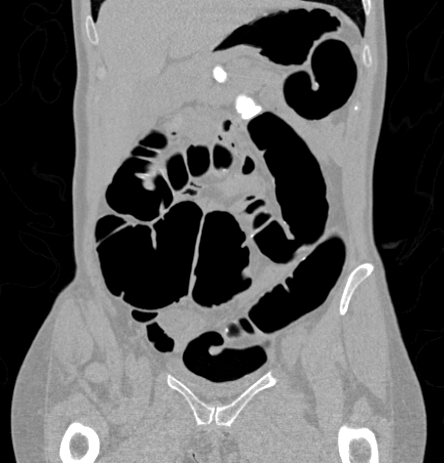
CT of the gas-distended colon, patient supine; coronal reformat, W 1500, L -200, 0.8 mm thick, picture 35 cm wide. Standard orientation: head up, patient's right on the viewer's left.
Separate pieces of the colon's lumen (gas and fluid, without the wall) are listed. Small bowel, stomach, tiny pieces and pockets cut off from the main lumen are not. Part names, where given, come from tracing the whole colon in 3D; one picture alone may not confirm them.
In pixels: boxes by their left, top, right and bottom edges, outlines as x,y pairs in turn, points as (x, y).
16 separate pieces of colon lumen.
| Part | Side | Place | Width | Content |
| --- | --- | --- | --- | --- |
| ascending colon | on the patient's right | outline (107,215,113,215,121,218,124,222,111,230,107,235,96,241,97,222,99,219) | 1.3 cm | no fluid |
| cecum near the ascending colon | on the patient's right | (l=97, t=201, r=201, b=308) | 4.6 cm | gas-filled, no fluid |
| transverse colon near the right colic (hepatic) flexure | on the patient's right | outline (133,157,148,162,144,166,144,172,133,173,141,180,145,190,152,192,156,189,155,179,159,175,171,193,172,199,168,206,165,207,162,199,158,206,158,214,150,220,118,212,107,202,107,188,114,175,126,160) | 2.9 cm | gas-filled, no fluid |
| transverse colon running into the right colic (hepatic) flexure | on the patient's right | (l=132, t=146, r=155, b=156) | 0.7 cm | no fluid |
| right colic (hepatic) flexure | on the patient's right | (l=140, t=132, r=165, b=148) | 1.2 cm | filled with gas |
| transverse colon | on the patient's right | (l=167, t=155, r=187, b=189) | 1.4 cm | gas only |
| sigmoid colon | near the midline | outline (207,332,215,332,222,338,221,344,209,345,207,351,210,355,217,355,224,349,243,350,259,346,264,351,265,361,256,369,230,380,213,381,196,374,186,366,183,354,191,341) | 2.4 cm | filled with gas |
| transverse colon | near the midline | (l=187, t=145, r=209, b=175) | 1.7 cm | filled with gas |
| cecum | near the midline | (l=192, t=211, r=250, b=306) | 3.6 cm | no fluid |
| transverse colon | near the midline | (l=212, t=66, r=226, b=80) | 0.9 cm | filled with fluid, tagged bright, near 1160 HU |
| transverse colon | near the midline | (l=214, t=145, r=231, b=167) | 1.2 cm | filled with gas |
| sigmoid colon | near the midline | (l=240, t=319, r=252, b=332) | 0.6 cm | filled with gas |
| transverse colon | on the patient's left | outline (266,112,282,120,305,143,325,185,327,213,322,233,315,241,300,245,285,262,264,254,254,239,272,221,282,228,287,240,295,239,277,200,275,177,264,157,267,150,258,148,248,129,250,121) | 3.9 cm | gas-filled; some tagged residue lies along the wall |
| sigmoid colon near the descending colon | on the patient's left | outline (332,238,342,242,344,259,324,300,283,327,270,332,261,330,249,317,252,307,278,285,289,293,286,280,293,278,294,270,320,244) | 3.1 cm | no fluid |
| transverse colon | on the patient's left | (l=254, t=213, r=268, b=227) | 0.7 cm | gas-filled, no fluid |
| splenic flexure running into the transverse colon | on the patient's left | outline (327,40,340,41,347,47,355,65,355,81,340,107,321,118,309,119,289,105,284,85,291,75,304,72,308,75,310,88,313,91,319,88,312,69,312,55) | 3.2 cm | gas only |